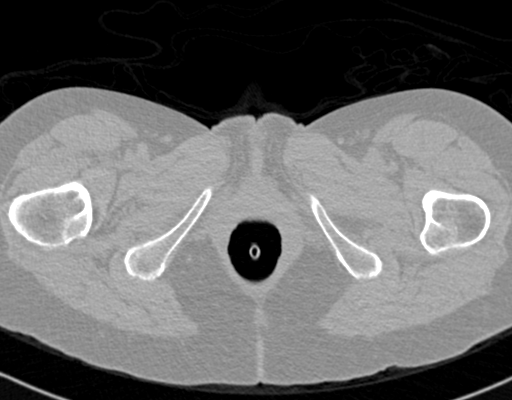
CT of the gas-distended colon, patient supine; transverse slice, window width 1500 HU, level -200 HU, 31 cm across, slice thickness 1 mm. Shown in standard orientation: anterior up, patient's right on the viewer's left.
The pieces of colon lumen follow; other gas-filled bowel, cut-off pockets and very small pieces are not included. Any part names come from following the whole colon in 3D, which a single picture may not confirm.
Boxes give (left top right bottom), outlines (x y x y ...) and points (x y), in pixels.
Height: about 19 cm below the top of the iliac crests. The open lumen of the colon shows in one place.
| Part | Side | Place | Width | Content |
| --- | --- | --- | --- | --- |
| rectum | near the midline | (228 222 280 279) | 3.0 cm | filled with gas |